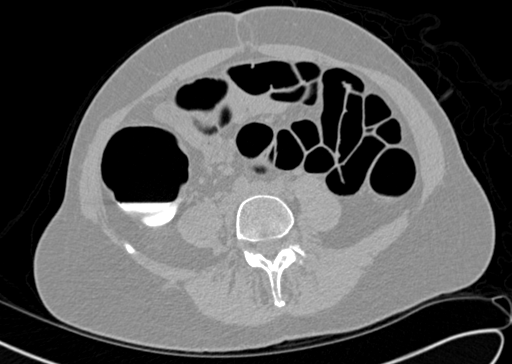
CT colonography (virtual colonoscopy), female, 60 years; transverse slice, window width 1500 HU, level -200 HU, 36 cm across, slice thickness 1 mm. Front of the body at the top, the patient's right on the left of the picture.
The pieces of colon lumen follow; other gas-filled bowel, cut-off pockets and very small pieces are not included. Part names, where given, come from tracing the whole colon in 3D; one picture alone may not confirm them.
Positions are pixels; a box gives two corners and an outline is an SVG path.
Patient supine: fluid settles along the posterior wall.
The slice lies at the iliac crests. Colon lumen: 3 pieces.
Upper cecum or lowest ascending colon, on the patient's right, at x1=101 y1=127 x2=187 y2=225: 5.5 cm wide, about 15% fluid, tagged (680 HU), up to 19 mm deep, fluid at x1=118 y1=199 x2=177 y2=225. Transverse colon, on the patient's right, at x1=176 y1=78 x2=226 y2=109: 2.1 cm wide, no fluid. Descending colon, on the patient's left, at x1=370 y1=149 x2=414 y2=195: 2.9 cm wide, no fluid.